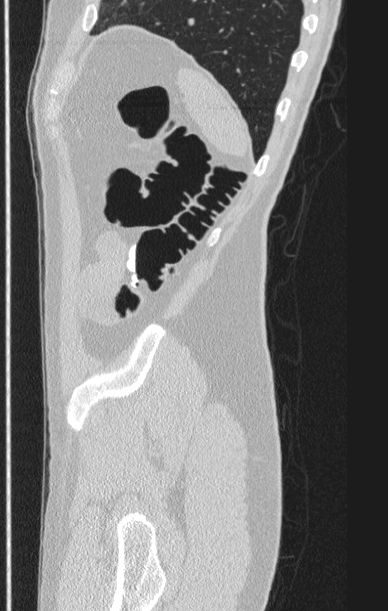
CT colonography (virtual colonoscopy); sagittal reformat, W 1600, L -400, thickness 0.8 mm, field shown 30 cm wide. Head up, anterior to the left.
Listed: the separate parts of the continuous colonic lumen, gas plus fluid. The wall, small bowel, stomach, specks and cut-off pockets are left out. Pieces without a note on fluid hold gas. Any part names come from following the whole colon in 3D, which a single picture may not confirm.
Pixels: a box is [left, top, right, bottom], an outline [x, y, x, y, ...], a point [x, y].
Patient prone: fluid settles along the anterior wall.
The plane lies 11 cm left of the midline. Colon lumen: 4 pieces.
Colonic loop at outline [180, 127, 185, 128, 183, 136, 195, 135, 210, 157, 205, 162, 209, 170, 203, 176, 200, 190, 192, 197, 183, 190, 187, 203, 182, 200, 184, 208, 165, 223, 125, 226, 118, 218, 110, 221, 105, 208, 112, 175, 125, 169, 137, 176, 140, 179, 137, 191, 146, 199, 150, 190, 145, 182, 154, 180, 150, 174, 159, 173, 160, 163, 179, 165, 167, 153, 165, 139]: 2.7 cm wide. Colonic loop at [118, 87, 168, 137]: 3.2 cm wide. Colonic loop at outline [172, 224, 186, 233, 186, 237, 194, 243, 194, 246, 190, 249, 186, 247, 185, 253, 181, 248, 177, 249, 180, 258, 175, 262, 163, 264, 159, 269, 161, 273, 157, 275, 161, 282, 155, 290, 152, 290, 144, 277, 132, 279, 132, 272, 127, 266, 129, 251, 132, 246, 139, 243, 144, 232, 160, 229, 165, 233, 165, 228]: 2.8 cm wide, fluid fills about 10%, contrast-tagged, about 1110 HU, up to 9 mm deep, fluid at [127, 245, 137, 280]. Colonic loop at outline [215, 168, 241, 172, 245, 174, 245, 178, 242, 181, 237, 181, 239, 188, 231, 187, 235, 191, 233, 196, 226, 191, 224, 193, 228, 200, 227, 204, 219, 200, 216, 201, 223, 209, 219, 212, 215, 209, 210, 210, 214, 215, 209, 215, 211, 224, 202, 220, 199, 221, 207, 228, 198, 240, 179, 222, 179, 218, 187, 212, 194, 216, 196, 214, 191, 210, 192, 207, 201, 211, 207, 209, 199, 203, 198, 198, 202, 194, 207, 194, 207, 189, 215, 187, 210, 182, 210, 177, 214, 174]: 1.6 cm wide.